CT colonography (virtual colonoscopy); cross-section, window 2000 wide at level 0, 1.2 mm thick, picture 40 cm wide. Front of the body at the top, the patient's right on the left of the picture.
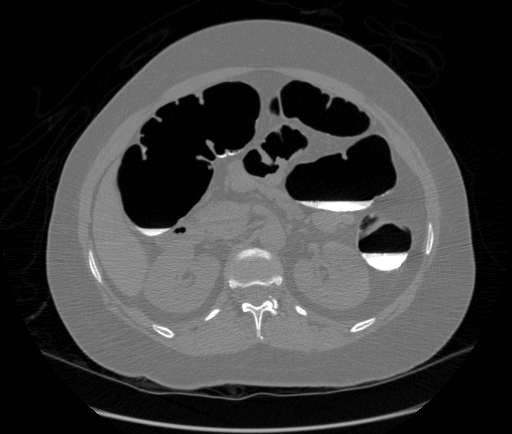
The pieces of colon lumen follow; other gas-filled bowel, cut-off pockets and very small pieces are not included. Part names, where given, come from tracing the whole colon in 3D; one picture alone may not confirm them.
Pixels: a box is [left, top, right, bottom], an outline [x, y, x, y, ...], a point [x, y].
Position: supine, as the fluid layers on the posterior side.
The slice lies about 13 cm above the iliac crests. 5 separate pieces of colon lumen.
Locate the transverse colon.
Transverse colon running into the hepatic flexure, on the patient's right, outline [227, 82, 248, 85, 258, 96, 259, 109, 251, 138, 235, 154, 222, 158, 214, 142, 206, 138, 204, 143, 214, 158, 201, 154, 194, 157, 209, 163, 206, 166, 212, 170, 199, 199, 167, 231, 146, 235, 136, 230, 136, 223, 125, 211, 118, 184, 126, 151, 137, 145, 141, 159, 146, 160, 148, 147, 141, 142, 145, 135, 141, 130, 151, 118, 162, 121, 156, 114, 161, 107, 172, 102, 178, 105, 179, 99, 189, 95, 203, 105, 205, 90], 5.3 cm wide, under 5% fluid, tagged (750 HU), up to 9 mm deep, fluid at [218, 149, 237, 158] and [135, 224, 169, 235]; near the midline, [271, 99, 278, 113], 0.5 cm wide, gas-filled, no fluid; on the patient's left, outline [293, 81, 307, 83, 317, 88, 321, 94, 327, 95, 326, 110, 335, 98, 354, 105, 368, 118, 367, 127, 360, 133, 337, 135, 316, 129, 297, 116, 287, 116, 283, 110, 281, 92], 2.8 cm wide, filled with gas; on the patient's left, [286, 135, 395, 211], 4.2 cm wide, fluid fills about 10%, contrast-tagged, about 1290 HU, up to 10 mm deep, fluid at [297, 199, 371, 211].
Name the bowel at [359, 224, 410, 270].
Descending colon, 3.3 cm wide, 40% of it is fluid, tagged bright, near 1350 HU, up to 16 mm deep, fluid at [361, 250, 407, 270].
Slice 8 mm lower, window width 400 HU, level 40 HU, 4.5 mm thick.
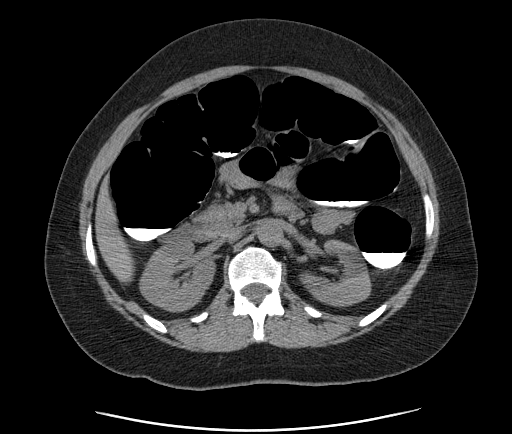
The open lumen of the colon shows in 4 places.
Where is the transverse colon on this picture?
Transverse colon running into the hepatic flexure, on the patient's right, outline [239, 77, 249, 80, 257, 94, 255, 113, 248, 125, 254, 131, 253, 137, 233, 156, 223, 157, 213, 150, 209, 138, 201, 134, 198, 138, 210, 153, 195, 148, 189, 152, 209, 159, 213, 165, 212, 178, 202, 198, 196, 199, 196, 207, 169, 230, 148, 240, 134, 238, 124, 228, 113, 193, 112, 171, 121, 154, 130, 144, 139, 143, 151, 160, 153, 149, 143, 141, 149, 135, 142, 132, 152, 118, 166, 123, 157, 114, 160, 107, 173, 101, 178, 107, 180, 98, 192, 95, 202, 113, 206, 109, 199, 94, 203, 89], 5.6 cm wide, fluid fills about 5%, tagged (810 HU), up to 12 mm deep, fluid at [216, 149, 235, 157] and [124, 226, 170, 240]; on the patient's left, outline [290, 78, 306, 80, 353, 101, 370, 115, 373, 126, 359, 137, 331, 142, 321, 135, 305, 132, 298, 117, 290, 125, 267, 125, 264, 94, 276, 86, 281, 90], 3.5 cm wide, gas, with bright residue at its wall; on the patient's left, outline [378, 134, 386, 136, 397, 163, 398, 179, 392, 189, 354, 205, 313, 201, 301, 185, 306, 170, 330, 160, 344, 165, 349, 158, 359, 160, 364, 147], 3.4 cm wide, 5% of it is fluid, tagged (630 HU), up to 5 mm deep, fluid at [316, 200, 366, 205].
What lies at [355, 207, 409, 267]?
Descending colon, 3.8 cm wide, 20% of it is fluid, tagged (1130 HU), up to 14 mm deep, fluid at [363, 250, 404, 267].
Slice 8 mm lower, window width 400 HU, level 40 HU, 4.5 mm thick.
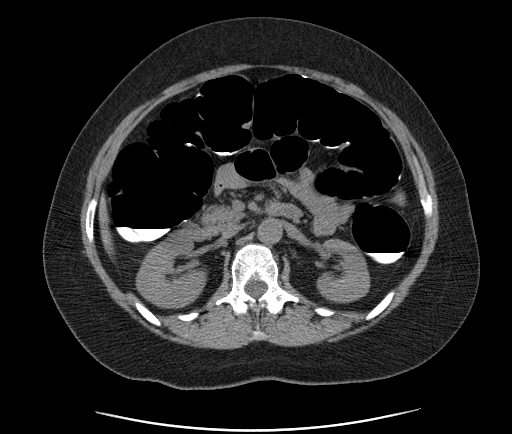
The open lumen of the colon shows in 3 places.
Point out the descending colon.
On the patient's left, [353, 207, 408, 261], 3.6 cm wide, about 10% fluid, tagged (730 HU), up to 9 mm deep, fluid at [369, 251, 401, 261].
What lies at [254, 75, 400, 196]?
Transverse colon, 3.7 cm wide, gas, with bright residue at its wall.
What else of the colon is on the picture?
Transverse colon running into the hepatic flexure, on the patient's right, outline [227, 77, 241, 79, 248, 89, 249, 119, 238, 124, 247, 141, 231, 154, 218, 154, 203, 132, 193, 129, 201, 145, 181, 144, 204, 153, 212, 167, 205, 192, 189, 190, 201, 204, 152, 240, 125, 238, 113, 205, 129, 192, 114, 175, 119, 155, 141, 144, 159, 160, 160, 150, 150, 142, 158, 138, 150, 128, 155, 123, 172, 128, 163, 117, 165, 108, 176, 104, 182, 111, 181, 104, 191, 101, 203, 123, 197, 102, 206, 97, 202, 89], 4.8 cm wide, about 5% fluid, contrast-tagged, about 770 HU, up to 13 mm deep, fluid at [220, 150, 233, 155] and [117, 224, 170, 240].